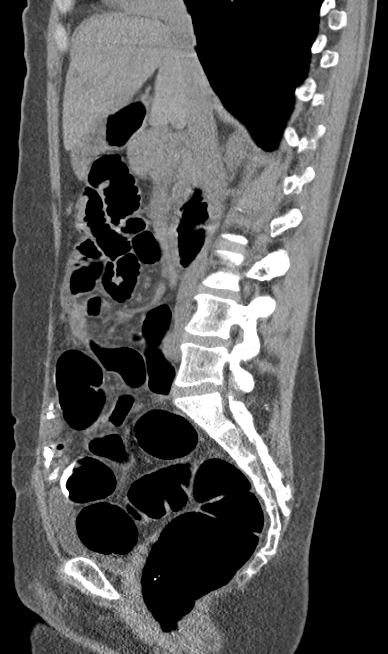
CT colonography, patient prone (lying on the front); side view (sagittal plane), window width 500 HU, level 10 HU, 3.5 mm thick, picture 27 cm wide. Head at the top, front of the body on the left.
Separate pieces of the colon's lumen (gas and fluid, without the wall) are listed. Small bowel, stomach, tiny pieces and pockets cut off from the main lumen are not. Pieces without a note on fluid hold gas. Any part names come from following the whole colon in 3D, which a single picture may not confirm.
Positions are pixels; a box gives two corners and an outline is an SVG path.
The plane lies 2 cm right of the midline. 6 separate pieces of colon lumen.
Transverse colon at x1=57 y1=351 x2=102 y2=428: 2.5 cm wide. Sigmoid colon at x1=61 y1=458 x2=114 y2=501: 2.5 cm wide, 10% of it is fluid, tagged (1070 HU), up to 7 mm deep, fluid at x1=61 y1=470 x2=70 y2=491. Sigmoid colon at x1=77 y1=503 x2=136 y2=553: 3.2 cm wide. Sigmoid colon at outline M182 465L187 471L186 479L184 481L178 478L177 484L186 498L177 510L172 509L164 494L160 498L163 513L158 517H152L130 499L129 490L138 480L146 475Z: 2.1 cm wide. Sigmoid colon at x1=136 y1=412 x2=196 y2=457: 3.0 cm wide. Rectum near the sigmoid colon at outline M210 461L234 467L248 482L247 487L238 490L255 498L261 512V527L248 530L256 537V543L232 576L193 598L189 610L175 616L174 627L164 630L145 600L143 573L162 532L179 516L194 513L223 520L202 507L219 503L236 490L204 499L196 495L199 473Z: 5.4 cm wide.